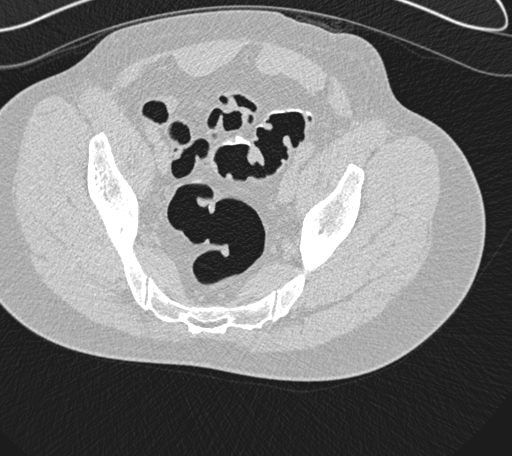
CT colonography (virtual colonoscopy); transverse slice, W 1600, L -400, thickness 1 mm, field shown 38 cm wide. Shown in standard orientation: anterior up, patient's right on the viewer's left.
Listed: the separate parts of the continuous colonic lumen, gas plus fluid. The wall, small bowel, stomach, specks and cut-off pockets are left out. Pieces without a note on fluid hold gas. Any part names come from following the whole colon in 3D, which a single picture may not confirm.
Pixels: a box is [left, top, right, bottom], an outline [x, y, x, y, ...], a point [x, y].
The fluid lies against the front wall of the bowel, so the patient is prone (lying on the front).
Height: about 10 cm below the top of the iliac crests. Colon lumen: 2 pieces.
| Part | Side | Place | Width | Content |
| --- | --- | --- | --- | --- |
| sigmoid colon near the rectum | on the patient's right | outline [185, 185, 205, 185, 211, 190, 211, 196, 195, 198, 209, 214, 224, 199, 240, 201, 254, 210, 264, 232, 263, 247, 244, 270, 212, 282, 198, 279, 193, 268, 198, 257, 218, 251, 226, 258, 230, 250, 228, 243, 210, 242, 208, 237, 193, 242, 182, 229, 172, 225, 168, 208, 177, 190] | 3.2 cm | gas |
| sigmoid colon | across the midline | outline [286, 109, 299, 109, 308, 113, 301, 114, 304, 122, 303, 138, 296, 146, 293, 146, 288, 134, 282, 136, 281, 142, 287, 156, 279, 160, 280, 164, 275, 170, 264, 176, 248, 175, 244, 179, 234, 178, 229, 171, 223, 176, 219, 172, 215, 155, 224, 142, 236, 137, 250, 143, 245, 155, 247, 162, 251, 166, 256, 163, 264, 166, 264, 156, 255, 144, 259, 139, 257, 129, 270, 131, 273, 125, 266, 121, 273, 111] | 2.2 cm | 5% of it is fluid, tagged (770 HU), up to 8 mm deep, fluid at [223, 137, 250, 146] |